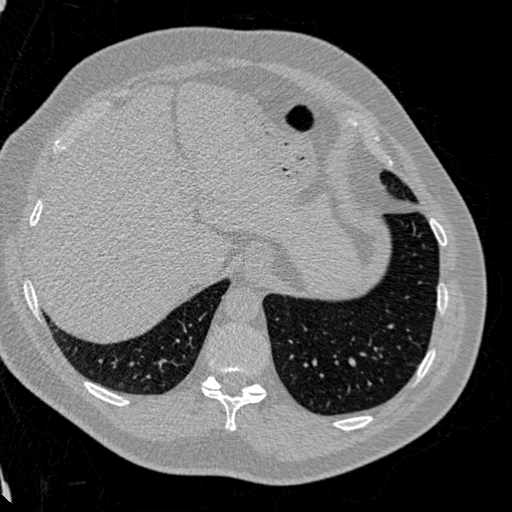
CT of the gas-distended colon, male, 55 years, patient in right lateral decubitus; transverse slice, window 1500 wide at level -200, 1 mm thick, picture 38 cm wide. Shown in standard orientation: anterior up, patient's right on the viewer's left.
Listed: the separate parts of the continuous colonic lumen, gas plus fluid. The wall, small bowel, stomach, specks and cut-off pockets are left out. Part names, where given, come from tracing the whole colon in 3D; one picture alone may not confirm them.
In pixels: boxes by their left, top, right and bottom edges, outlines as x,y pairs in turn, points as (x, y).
The slice lies about 20 cm above the top of the iliac crests. Colon lumen: one piece.
1. Transverse colon, on the patient's left: (l=286, t=105, r=313, b=131); 1.7 cm wide; gas only.
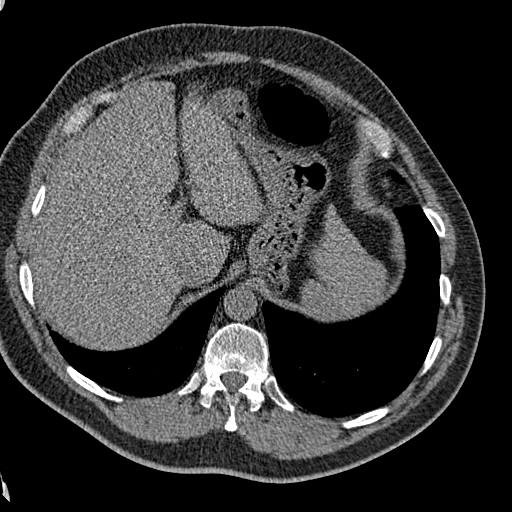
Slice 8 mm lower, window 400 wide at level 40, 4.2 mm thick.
One piece of colon lumen.
1. Transverse colon, on the patient's left: (l=261, t=86, r=328, b=143); 3.4 cm wide; gas-filled, no fluid.
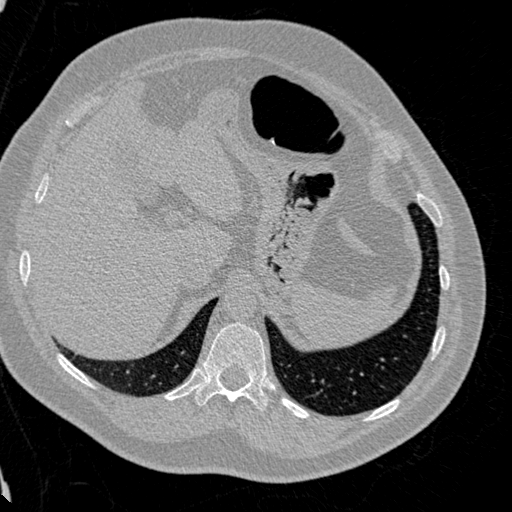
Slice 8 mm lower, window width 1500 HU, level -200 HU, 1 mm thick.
Colon lumen: one piece.
1. Transverse colon, on the patient's left: (l=250, t=75, r=344, b=153); 4.4 cm wide; gas-filled, no fluid.